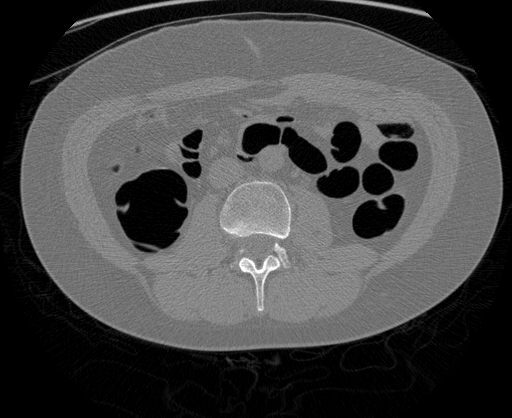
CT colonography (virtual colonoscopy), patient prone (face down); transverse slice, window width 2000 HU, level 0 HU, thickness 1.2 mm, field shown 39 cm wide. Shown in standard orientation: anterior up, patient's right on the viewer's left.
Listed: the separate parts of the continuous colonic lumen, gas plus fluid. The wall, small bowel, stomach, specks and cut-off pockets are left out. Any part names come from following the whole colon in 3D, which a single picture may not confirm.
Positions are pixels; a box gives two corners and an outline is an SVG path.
Level: about 6 cm above the top of the iliac crests. The open lumen of the colon shows in 2 places.
1. Loop of colon, on the patient's right: x1=116 y1=170 x2=187 y2=247; 3.9 cm wide; gas-filled, no fluid.
2. Loop of colon, on the patient's left: x1=353 y1=195 x2=403 y2=237; 2.4 cm wide; gas only.